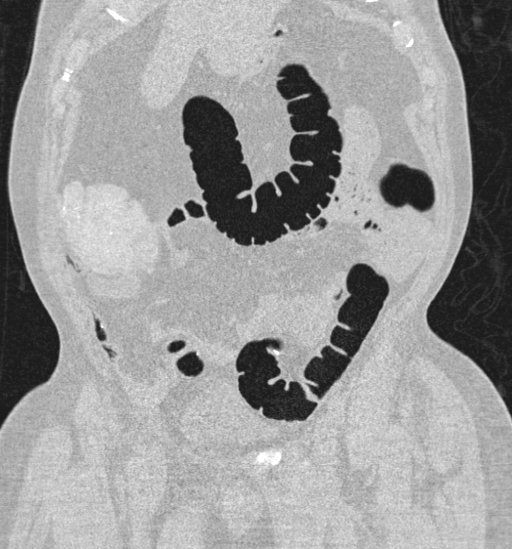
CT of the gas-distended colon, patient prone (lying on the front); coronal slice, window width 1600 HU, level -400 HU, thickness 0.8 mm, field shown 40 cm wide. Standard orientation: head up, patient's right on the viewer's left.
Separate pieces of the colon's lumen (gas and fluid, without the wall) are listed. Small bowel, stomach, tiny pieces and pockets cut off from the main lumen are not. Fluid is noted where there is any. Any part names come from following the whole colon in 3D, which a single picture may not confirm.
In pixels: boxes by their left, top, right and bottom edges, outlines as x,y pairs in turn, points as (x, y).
Colon lumen: 7 pieces.
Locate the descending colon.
On the patient's left, (l=381, t=165, r=433, b=210), 2.8 cm wide.
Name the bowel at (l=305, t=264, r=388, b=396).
Sigmoid colon near the descending colon, 2.7 cm wide.
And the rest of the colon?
Cecum, on the patient's right, (l=52, t=182, r=158, b=268), 5.0 cm wide, filled with fluid, about 140 HU.
Sigmoid colon, on the patient's right, (l=169, t=341, r=184, b=351), 0.7 cm wide.
Sigmoid colon, on the patient's right, (l=177, t=352, r=202, b=375), 1.5 cm wide.
Transverse colon, across the midline, outline (293,65,301,66,326,97,326,115,341,139,340,151,331,151,339,158,339,172,327,176,334,182,324,194,327,204,317,203,313,218,304,214,309,222,294,229,285,221,286,233,274,240,256,244,252,236,250,244,241,244,208,213,193,149,184,138,184,108,190,99,206,97,232,118,239,162,251,180,235,198,249,195,255,213,257,188,270,182,280,197,279,173,298,184,291,167,314,164,295,160,290,152,295,135,319,132,292,126,289,102,311,95,286,98,279,91,277,83,286,77,279,75), 3.9 cm wide.
Sigmoid colon, near the midline, outline (267,339,278,343,278,347,269,344,264,348,274,357,279,372,266,383,271,386,283,380,283,389,288,391,290,382,296,382,303,396,316,404,303,419,268,417,261,405,257,409,252,407,239,389,239,377,245,374,237,369,241,350,251,342), 2.4 cm wide.